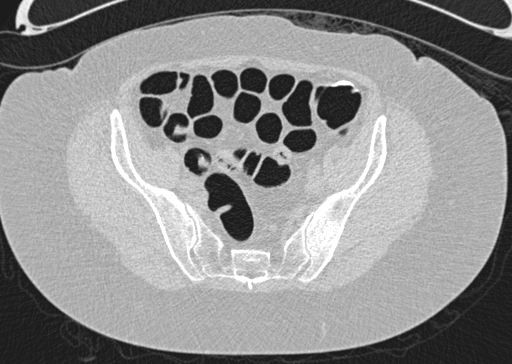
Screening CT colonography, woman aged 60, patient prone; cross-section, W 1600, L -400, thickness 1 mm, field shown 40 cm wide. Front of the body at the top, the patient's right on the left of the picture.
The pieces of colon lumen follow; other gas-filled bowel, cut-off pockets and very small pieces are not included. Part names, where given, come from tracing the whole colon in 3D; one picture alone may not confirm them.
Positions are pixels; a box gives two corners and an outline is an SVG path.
Height: about 7 cm below the top of the iliac crests. The open lumen of the colon shows in 2 places.
Sigmoid colon near the rectum, near the midline, at outline M213 174L226 175L238 186L244 197L252 218L251 232L244 239L232 236L220 217L231 209L233 206L230 203L221 205L214 210L208 204L210 192L205 182Z: 2.2 cm wide, filled with gas. Sigmoid colon near the descending colon, on the patient's left, at x1=316 y1=81 x2=360 y2=128: 2.8 cm wide, 5% of it is fluid, contrast-tagged, about 690 HU, up to 5 mm deep, fluid at x1=331 y1=81 x2=351 y2=86.